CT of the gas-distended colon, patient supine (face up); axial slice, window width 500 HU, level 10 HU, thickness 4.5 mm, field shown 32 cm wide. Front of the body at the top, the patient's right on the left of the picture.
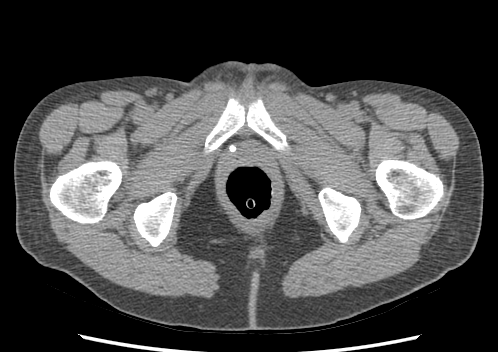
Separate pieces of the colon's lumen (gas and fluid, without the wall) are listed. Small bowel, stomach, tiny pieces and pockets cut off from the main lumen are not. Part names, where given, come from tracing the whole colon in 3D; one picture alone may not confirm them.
Boxes give (left top right bottom), outlines (x y x y ...) and points (x y), in pixels.
The slice lies about 17 cm below the iliac crests. Colon lumen: one piece.
1. Rectum, near the midline: (228 168 269 216); 2.6 cm wide; filled with gas.